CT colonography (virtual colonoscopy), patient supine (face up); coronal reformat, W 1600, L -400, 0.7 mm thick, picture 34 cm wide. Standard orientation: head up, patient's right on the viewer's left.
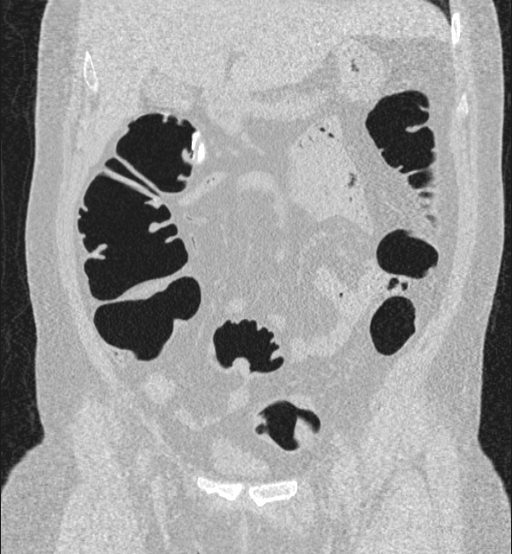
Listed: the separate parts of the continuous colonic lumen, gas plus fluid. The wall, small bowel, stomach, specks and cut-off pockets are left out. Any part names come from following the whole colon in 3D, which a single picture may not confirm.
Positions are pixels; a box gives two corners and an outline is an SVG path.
10 separate pieces of colon lumen.
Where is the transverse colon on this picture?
Splenic flexure running into the transverse colon, on the patient's left, x1=366 y1=91 x2=433 y2=172, 2.5 cm wide, gas-filled, no fluid; on the patient's left, x1=377 y1=230 x2=437 y2=277, 2.7 cm wide, no fluid; on the patient's left, x1=409 y1=171 x2=429 y2=188, 0.9 cm wide, no fluid.
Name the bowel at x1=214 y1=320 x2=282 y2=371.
Sigmoid colon, 2.2 cm wide, gas-filled, no fluid.
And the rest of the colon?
Ascending colon near the cecum, on the patient's right, outline M98 176L150 198L143 203L154 209L164 205L169 217L150 222L147 230L152 234L173 224L176 233L163 241L170 243L178 238L187 255L175 271L140 281L109 299L93 296L85 271L87 260L106 258L101 253L108 244L99 243L90 252L84 243L86 235L80 232L78 224L80 209L88 211L86 193Z, 4.0 cm wide, filled with gas.
Cecum, on the patient's right, outline M182 278H192L198 285L197 309L186 319H172L171 332L155 356L147 360L138 358L132 349L117 347L101 336L94 322L99 307L149 299Z, 3.5 cm wide, no fluid.
Ascending colon near the hepatic flexure, on the patient's right, x1=106 y1=159 x2=147 y2=186, 0.6 cm wide, gas only.
Hepatic flexure, on the patient's right, outline M153 114L161 115L163 123L169 120L168 117H174L178 126L187 121L194 129L191 134H199L205 148L203 158L194 156L190 135V150L185 146L180 152L182 162L190 166L189 175L178 174L176 181L184 185L178 191L161 190L117 152L118 142L129 132L130 123Z, 3.6 cm wide, 5% of it is fluid, tagged bright, near 510 HU, fluid at x1=192 y1=134 x2=205 y2=159.
Sigmoid colon, near the midline, outline M285 402L290 403L297 409L312 413L319 421V425L315 430L310 421L301 415H296L292 431V439L296 444L293 449H284L270 436L269 429L265 427L268 424V420L263 410L277 403Z, 1.9 cm wide, gas only.
Junction of the sigmoid and descending colon, on the patient's left, x1=370 y1=297 x2=414 y2=354, 2.7 cm wide, gas only.